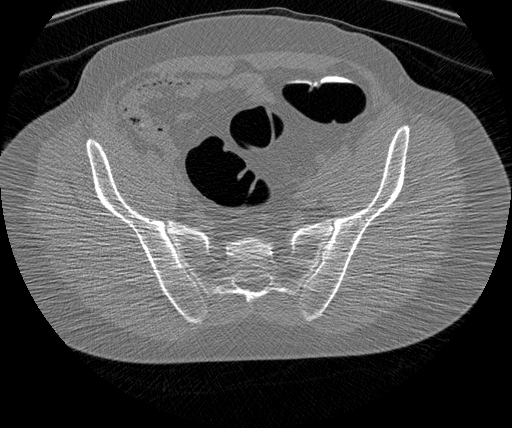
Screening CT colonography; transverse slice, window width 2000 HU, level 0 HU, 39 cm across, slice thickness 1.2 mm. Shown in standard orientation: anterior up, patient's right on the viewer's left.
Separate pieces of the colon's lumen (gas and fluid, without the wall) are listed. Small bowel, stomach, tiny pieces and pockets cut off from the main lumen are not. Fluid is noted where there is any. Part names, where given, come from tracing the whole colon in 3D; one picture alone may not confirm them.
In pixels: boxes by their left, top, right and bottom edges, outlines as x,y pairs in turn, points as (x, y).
Patient prone (face down): fluid settles along the anterior wall.
The slice lies about 7 cm below the iliac crests. The open lumen of the colon shows in 4 places.
| Part | Side | Place | Width | Content |
| --- | --- | --- | --- | --- |
| loop of colon | on the patient's right | outline (209,137,220,139,223,152,229,151,244,162,245,166,236,174,237,181,247,171,254,175,247,197,259,180,264,183,268,194,263,202,223,205,203,195,193,184,186,168,188,153) | 3.5 cm | gas |
| loop of colon | near the midline | (l=230, t=106, r=270, b=147) | 2.6 cm | gas |
| loop of colon | near the midline | (l=273, t=114, r=282, b=137) | 0.6 cm | gas |
| loop of colon | on the patient's left | (l=283, t=76, r=365, b=122) | 3.2 cm | fluid fills about 10%, contrast-tagged, about 1190 HU, fluid at (l=308, t=76, r=352, b=88) |